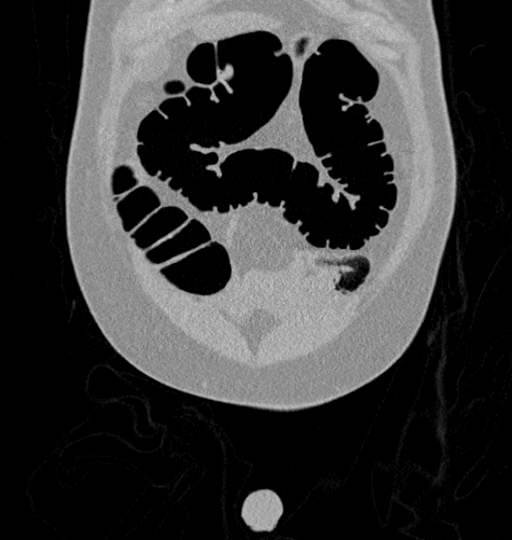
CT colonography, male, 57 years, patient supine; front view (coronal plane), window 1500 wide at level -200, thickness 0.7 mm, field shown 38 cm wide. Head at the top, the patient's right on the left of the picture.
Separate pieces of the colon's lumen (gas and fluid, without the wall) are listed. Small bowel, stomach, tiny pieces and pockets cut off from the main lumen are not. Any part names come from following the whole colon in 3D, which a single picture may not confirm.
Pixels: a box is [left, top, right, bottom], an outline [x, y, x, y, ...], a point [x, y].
The open lumen of the colon shows in 8 places.
1. Colon, on the patient's right: [113, 166, 135, 193]; 1.4 cm wide; no fluid.
2. Colon, on the patient's right: outline [141, 186, 145, 186, 151, 190, 157, 197, 159, 204, 127, 231, 124, 228, 123, 219, 117, 207, 121, 200]; 2.1 cm wide; gas-filled, no fluid.
3. Colon, on the patient's right: outline [165, 207, 178, 208, 185, 214, 186, 219, 176, 228, 159, 237, 148, 246, 138, 246, 135, 237, 132, 235, 153, 214]; 1.8 cm wide; no fluid.
4. Colon, across the midline: outline [257, 31, 278, 39, 276, 57, 289, 57, 287, 93, 268, 121, 246, 138, 188, 147, 216, 154, 216, 162, 204, 167, 218, 178, 222, 163, 238, 151, 285, 152, 292, 157, 292, 171, 298, 162, 313, 166, 316, 187, 329, 184, 332, 201, 336, 204, 341, 194, 354, 210, 361, 196, 329, 175, 333, 167, 322, 161, 333, 154, 316, 154, 300, 107, 306, 61, 320, 55, 326, 41, 349, 42, 378, 81, 368, 100, 340, 92, 337, 97, 347, 102, 340, 110, 357, 103, 367, 111, 366, 123, 378, 123, 382, 137, 366, 145, 384, 144, 379, 155, 389, 155, 392, 169, 382, 174, 392, 176, 386, 183, 396, 191, 392, 208, 378, 206, 387, 212, 386, 223, 376, 222, 378, 232, 364, 237, 358, 248, 332, 248, 329, 238, 322, 247, 311, 244, 310, 233, 299, 229, 303, 222, 284, 216, 284, 199, 263, 203, 256, 191, 244, 205, 199, 209, 181, 187, 171, 187, 171, 176, 161, 179, 160, 169, 151, 175, 141, 162, 138, 146, 144, 143, 137, 136, 145, 117, 157, 111, 167, 120, 160, 105, 171, 98, 182, 97, 189, 107, 186, 94, 192, 87, 209, 89, 216, 103, 219, 83, 231, 95, 234, 68, 228, 62, 220, 68, 218, 42]; 4.2 cm wide; no fluid.
5. Colon, on the patient's right: outline [192, 220, 199, 222, 204, 227, 209, 239, 160, 262, 154, 262, 147, 257, 147, 252, 174, 237]; 1.8 cm wide; gas only.
6. Colon, on the patient's right: outline [211, 243, 216, 243, 225, 250, 230, 267, 228, 279, 217, 291, 205, 294, 187, 291, 174, 284, 161, 271, 198, 250, 210, 247]; 3.4 cm wide; no fluid.
7. Colon, on the patient's right: [165, 82, 183, 93]; 0.8 cm wide; filled with gas.
8. Colon, on the patient's right: [187, 43, 215, 83]; 2.0 cm wide; gas only.